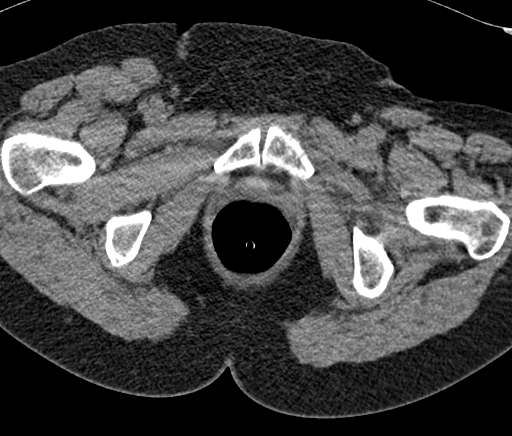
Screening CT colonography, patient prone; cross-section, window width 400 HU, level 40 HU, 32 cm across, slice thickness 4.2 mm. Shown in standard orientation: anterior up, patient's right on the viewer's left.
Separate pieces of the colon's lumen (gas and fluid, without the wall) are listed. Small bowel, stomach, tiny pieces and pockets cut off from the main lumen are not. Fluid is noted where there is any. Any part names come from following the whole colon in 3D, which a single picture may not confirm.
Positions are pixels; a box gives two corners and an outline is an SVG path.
Height: about 17 cm below the top of the iliac crests. Colon lumen: one piece.
1. Rectum, near the midline: x1=214 y1=205 x2=289 y2=268; 3.9 cm wide.
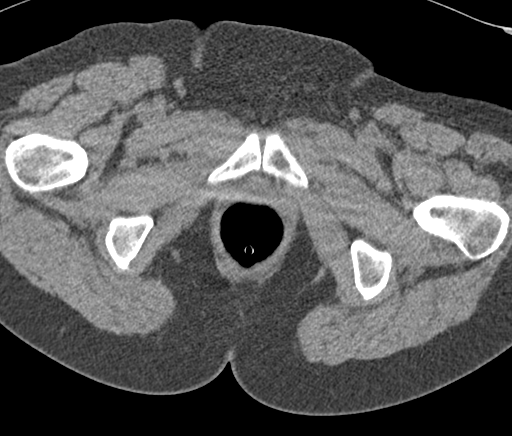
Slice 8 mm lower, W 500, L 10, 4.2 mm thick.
The open lumen of the colon shows in one place.
1. Rectum, near the midline: x1=222 y1=206 x2=280 y2=264; 3.1 cm wide.
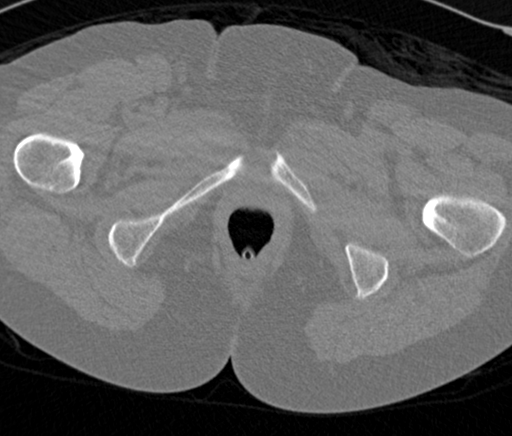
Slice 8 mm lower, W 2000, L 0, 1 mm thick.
Colon lumen: one piece.
1. Rectum, near the midline: x1=229 y1=210 x2=272 y2=254; 2.1 cm wide.